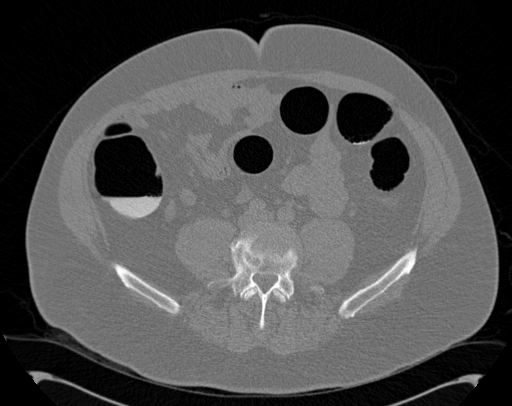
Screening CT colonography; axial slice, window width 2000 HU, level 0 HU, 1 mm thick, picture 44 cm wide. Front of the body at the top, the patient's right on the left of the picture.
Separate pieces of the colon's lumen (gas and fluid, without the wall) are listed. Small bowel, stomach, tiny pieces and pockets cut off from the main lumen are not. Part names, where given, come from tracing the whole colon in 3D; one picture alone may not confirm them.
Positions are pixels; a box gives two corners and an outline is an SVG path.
Position: supine, as the fluid layers on the posterior side.
The slice lies about 1 cm below the top of the iliac crests. Colon lumen: 6 pieces.
1. Cecum, on the patient's right: x1=95 y1=136 x2=161 y2=217; 5.1 cm wide; 20% of it is fluid, tagged bright, near 450 HU, up to 21 mm deep, fluid at x1=103 y1=194 x2=160 y2=217.
2. Cecum, on the patient's right: x1=106 y1=124 x2=130 y2=135; 0.8 cm wide; filled with gas.
3. Sigmoid colon, near the midline: x1=234 y1=136 x2=272 y2=172; 3.2 cm wide; gas-filled, no fluid.
4. Sigmoid colon, on the patient's left: x1=280 y1=87 x2=328 y2=133; 3.9 cm wide; gas only.
5. Sigmoid-descending junction, on the patient's left: x1=337 y1=93 x2=391 y2=142; 3.9 cm wide; gas only.
6. Sigmoid colon near the descending colon, on the patient's left: x1=371 y1=138 x2=408 y2=190; 2.9 cm wide; no fluid.